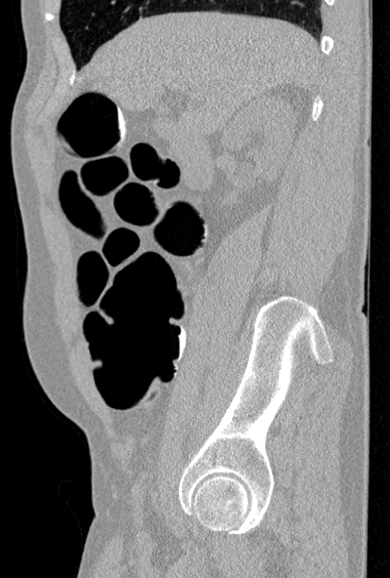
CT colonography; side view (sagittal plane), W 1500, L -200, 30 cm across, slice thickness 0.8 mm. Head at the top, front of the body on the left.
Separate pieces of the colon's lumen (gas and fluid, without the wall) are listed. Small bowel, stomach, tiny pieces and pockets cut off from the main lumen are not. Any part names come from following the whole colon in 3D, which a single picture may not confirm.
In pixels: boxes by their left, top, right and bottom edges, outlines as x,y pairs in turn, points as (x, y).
Position: supine (face up), as the fluid layers on the posterior side.
The plane lies 7 cm right of the midline. Colon lumen: 3 pieces.
1. Transverse colon near the right colic (hepatic) flexure: (l=57, t=93, r=125, b=157); 4.5 cm wide; about 5% fluid, contrast-tagged, about 650 HU, up to 8 mm deep, fluid at (l=116, t=111, r=125, b=145).
2. Cecum near the ascending colon: (l=83, t=252, r=185, b=409); 5.4 cm wide; a little fluid, tagged bright, near 710 HU, up to 7 mm deep, fluid at (l=177, t=327, r=185, b=358).
3. Ascending colon: (l=154, t=202, r=203, b=255); 3.3 cm wide; gas only.